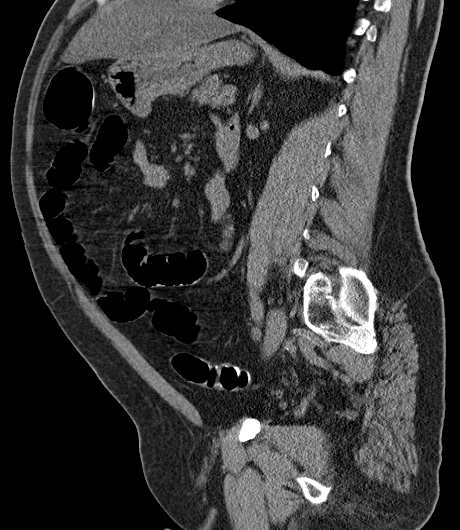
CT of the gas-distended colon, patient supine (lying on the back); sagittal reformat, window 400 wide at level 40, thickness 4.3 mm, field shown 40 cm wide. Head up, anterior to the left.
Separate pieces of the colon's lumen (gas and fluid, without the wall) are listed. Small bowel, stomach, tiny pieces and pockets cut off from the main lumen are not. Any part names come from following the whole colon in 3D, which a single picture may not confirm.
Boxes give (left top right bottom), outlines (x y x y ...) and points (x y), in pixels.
The plane lies 4 cm left of the midline. Colon lumen: 4 pieces.
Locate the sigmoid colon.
(153 304 195 339), 2.4 cm wide, gas-filled, no fluid; (173 354 207 381), 1.7 cm wide, filled with gas; (221 369 236 387), 1.3 cm wide, gas-filled; some tagged residue lies along the wall.
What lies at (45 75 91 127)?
Transverse colon, 3.8 cm wide, no fluid.